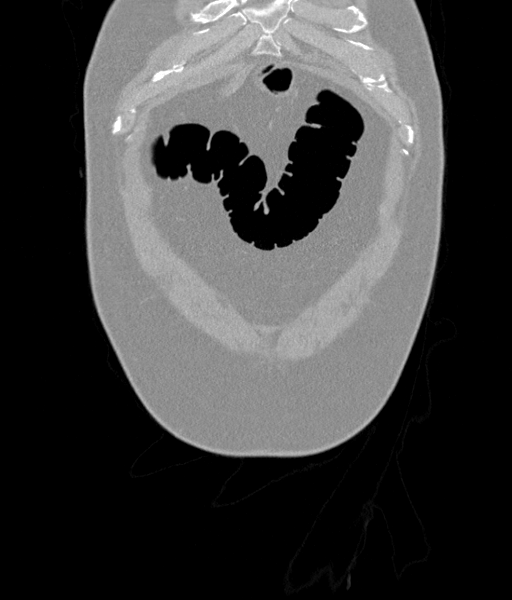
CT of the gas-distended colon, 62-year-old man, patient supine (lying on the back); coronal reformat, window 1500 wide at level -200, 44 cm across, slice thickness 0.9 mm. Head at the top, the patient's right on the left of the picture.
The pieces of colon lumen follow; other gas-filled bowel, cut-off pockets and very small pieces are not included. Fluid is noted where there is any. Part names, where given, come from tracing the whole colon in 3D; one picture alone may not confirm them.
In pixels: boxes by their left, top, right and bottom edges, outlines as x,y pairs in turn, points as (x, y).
The open lumen of the colon shows in one place.
Transverse colon, across the midline, at outline (325,90,355,109,362,131,350,142,354,153,344,156,349,160,344,176,335,177,340,186,333,205,302,238,283,246,274,242,271,249,241,238,230,221,233,210,224,206,229,194,222,195,218,185,223,169,216,179,212,172,208,182,194,178,189,162,185,174,175,178,157,171,154,146,160,137,166,146,176,126,208,130,207,151,216,132,228,131,247,149,238,166,251,156,263,164,266,179,252,210,261,203,267,215,268,194,275,188,283,196,282,176,293,175,285,169,293,163,288,153,297,131,322,126,306,119): 4.5 cm wide.